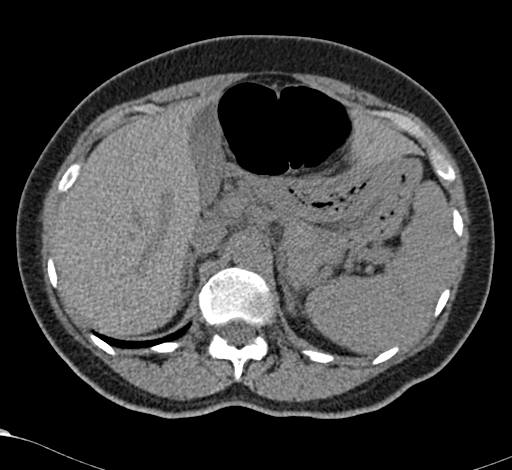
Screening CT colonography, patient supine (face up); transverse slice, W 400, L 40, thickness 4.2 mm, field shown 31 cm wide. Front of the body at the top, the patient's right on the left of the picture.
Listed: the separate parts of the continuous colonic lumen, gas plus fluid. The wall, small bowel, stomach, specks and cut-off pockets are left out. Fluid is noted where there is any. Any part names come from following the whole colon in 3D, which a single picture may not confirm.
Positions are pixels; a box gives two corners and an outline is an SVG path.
The slice lies about 12 cm above the top of the iliac crests. One piece of colon lumen.
1. Colonic loop, near the midline: x1=220 y1=85 x2=346 y2=173; 4.0 cm wide.
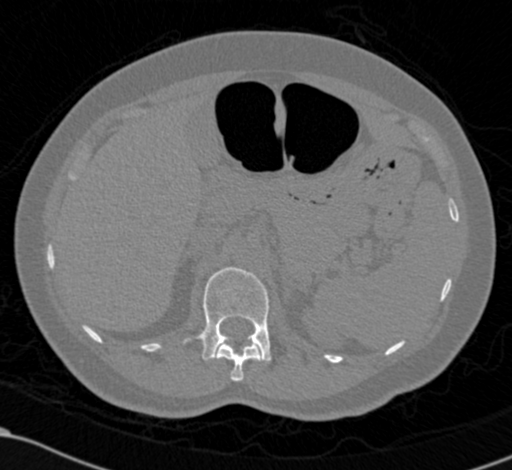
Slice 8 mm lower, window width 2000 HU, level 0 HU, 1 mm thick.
2 separate pieces of colon lumen.
1. Colonic loop, near the midline: x1=216 y1=82 x2=282 y2=170; 3.5 cm wide.
2. Colonic loop, on the patient's left: x1=282 y1=83 x2=357 y2=172; 4.1 cm wide.
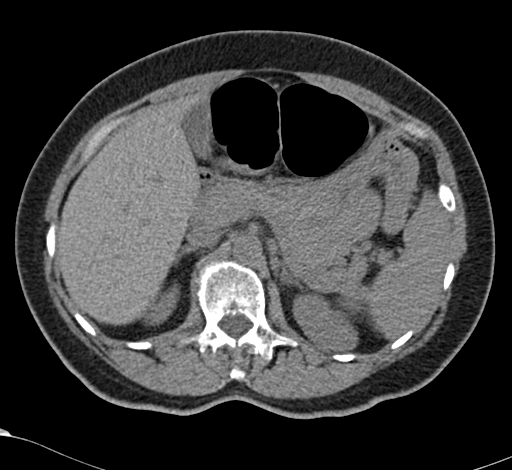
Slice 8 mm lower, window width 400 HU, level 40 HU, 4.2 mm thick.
The open lumen of the colon shows in 2 places.
1. Colonic loop, near the midline: x1=214 y1=79 x2=277 y2=167; 3.5 cm wide.
2. Colonic loop, on the patient's left: x1=282 y1=85 x2=366 y2=174; 4.5 cm wide.